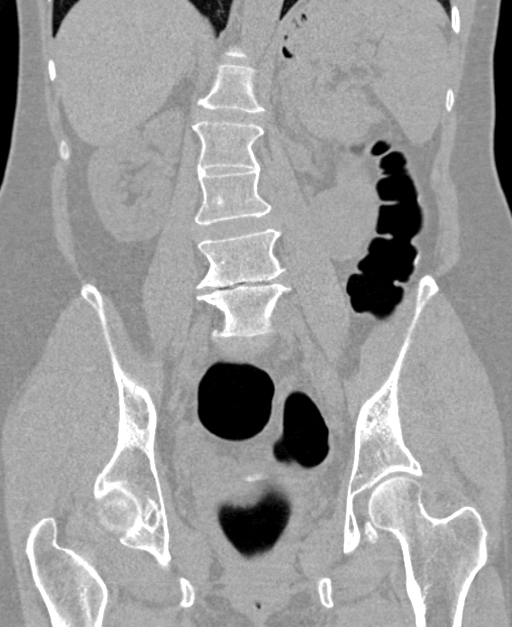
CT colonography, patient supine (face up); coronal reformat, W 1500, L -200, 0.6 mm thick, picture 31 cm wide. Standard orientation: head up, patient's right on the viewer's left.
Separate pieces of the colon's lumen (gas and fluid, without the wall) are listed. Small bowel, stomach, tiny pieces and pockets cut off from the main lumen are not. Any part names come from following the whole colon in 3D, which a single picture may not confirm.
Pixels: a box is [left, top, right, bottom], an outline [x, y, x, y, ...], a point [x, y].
5 separate pieces of colon lumen.
| Part | Side | Place | Width | Content |
| --- | --- | --- | --- | --- |
| colon | near the midline | [198, 364, 273, 440] | 4.4 cm | gas-filled, no fluid |
| rectum | near the midline | outline [268, 498, 274, 499, 276, 503, 283, 503, 279, 504, 281, 507, 285, 506, 285, 520, 281, 524, 283, 527, 273, 543, 252, 552, 251, 550, 241, 552, 223, 528, 220, 519, 222, 511, 225, 508, 226, 511, 232, 512, 248, 511, 259, 506, 260, 503, 269, 501] | 2.5 cm | no fluid |
| colon | on the patient's left | [275, 392, 327, 466] | 2.7 cm | gas-filled, no fluid |
| colon | on the patient's left | outline [391, 153, 400, 154, 405, 162, 402, 167, 414, 189, 420, 222, 409, 240, 415, 250, 412, 269, 405, 281, 392, 280, 395, 287, 402, 289, 400, 299, 389, 313, 379, 316, 369, 309, 356, 311, 347, 284, 352, 275, 363, 273, 358, 266, 370, 253, 373, 240, 394, 238, 390, 232, 377, 231, 380, 207, 399, 202, 384, 200, 377, 188, 380, 180, 391, 175, 381, 167, 384, 156] | 2.5 cm | no fluid |
| colon | on the patient's left | [372, 142, 388, 154] | 0.7 cm | gas-filled, no fluid |